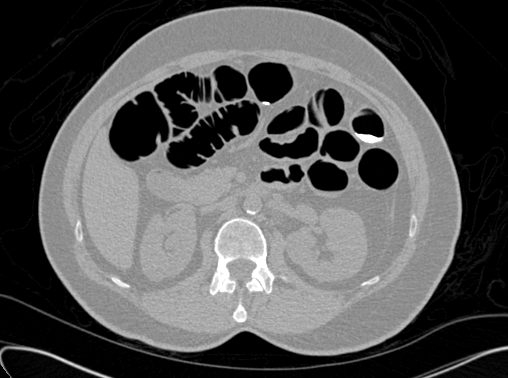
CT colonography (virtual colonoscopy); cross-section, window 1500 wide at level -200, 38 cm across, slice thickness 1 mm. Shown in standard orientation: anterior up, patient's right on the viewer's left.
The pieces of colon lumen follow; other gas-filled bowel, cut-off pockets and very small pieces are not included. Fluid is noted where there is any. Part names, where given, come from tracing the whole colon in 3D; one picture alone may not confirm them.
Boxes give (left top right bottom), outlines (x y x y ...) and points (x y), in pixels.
Patient supine: fluid settles along the back wall.
Height: about 8 cm above the iliac crests. Colon lumen: 4 pieces.
| Part | Side | Place | Width | Content |
| --- | --- | --- | --- | --- |
| ascending colon near the hepatic flexure | on the patient's right | (109 92 167 160) | 3.3 cm | gas |
| transverse colon | near the midline | (249 63 292 102) | 2.8 cm | gas |
| transverse colon | on the patient's left | (353 113 383 142) | 2.0 cm | fluid fills about 20%, tagged bright, near 2500 HU, up to 7 mm deep, fluid at (357 133 380 142) |
| descending colon | on the patient's left | (359 149 397 188) | 2.7 cm | gas |